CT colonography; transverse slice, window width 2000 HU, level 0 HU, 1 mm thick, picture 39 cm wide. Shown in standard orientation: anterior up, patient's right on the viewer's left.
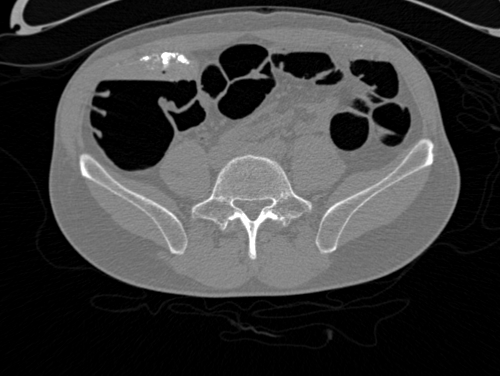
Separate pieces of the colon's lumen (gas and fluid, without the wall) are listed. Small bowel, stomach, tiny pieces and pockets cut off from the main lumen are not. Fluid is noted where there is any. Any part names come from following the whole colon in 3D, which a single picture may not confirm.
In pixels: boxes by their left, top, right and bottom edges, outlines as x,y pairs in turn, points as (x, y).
Patient prone (lying on the front): fluid settles along the front wall.
Height: about 3 cm below the iliac crests. 2 separate pieces of colon lumen.
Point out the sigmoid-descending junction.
On the patient's left, outline (391,103,397,105,402,111,406,108,409,114,409,126,401,140,394,145,387,144,383,141,388,135,392,136,397,133,379,124,373,117,373,112,376,108), 1.9 cm wide.
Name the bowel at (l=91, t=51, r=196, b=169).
Cecum near the ascending colon, 5.2 cm wide, 25% of it is fluid, about 110 HU, up to 25 mm deep, fluid at (l=102, t=51, r=196, b=82).